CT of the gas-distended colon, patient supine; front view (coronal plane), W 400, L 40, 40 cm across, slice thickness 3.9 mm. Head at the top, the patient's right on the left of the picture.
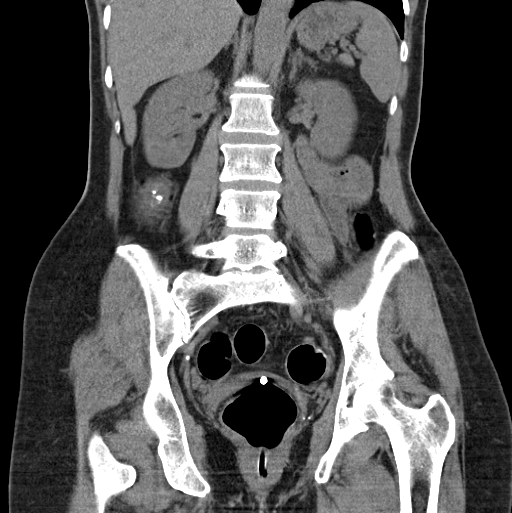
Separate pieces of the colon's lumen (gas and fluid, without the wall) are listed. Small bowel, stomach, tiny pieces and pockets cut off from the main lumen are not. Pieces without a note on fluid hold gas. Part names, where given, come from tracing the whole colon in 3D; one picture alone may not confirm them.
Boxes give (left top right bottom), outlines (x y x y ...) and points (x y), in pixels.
The open lumen of the colon shows in 5 places.
1. Ascending colon near the right colic (hepatic) flexure, on the patient's right: (135 176 172 221); 2.7 cm wide; filled with fluid, untagged (20 HU).
2. Rectosigmoid region, near the midline: (199 337 229 377); 1.9 cm wide.
3. Rectum, near the midline: outline (259 380 260 401 257 402 262 409 269 402 266 401 264 391 268 381 290 399 295 409 293 420 273 445 266 445 263 441 252 443 246 435 224 420 229 405); 2.7 cm wide; gas-filled; some tagged residue lies along the wall.
4. Sigmoid colon, near the midline: (235 326 263 361); 2.0 cm wide.
5. Sigmoid colon, on the patient's left: (288 346 323 381); 2.1 cm wide.